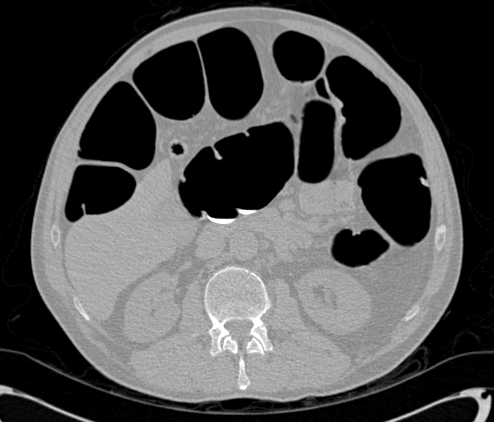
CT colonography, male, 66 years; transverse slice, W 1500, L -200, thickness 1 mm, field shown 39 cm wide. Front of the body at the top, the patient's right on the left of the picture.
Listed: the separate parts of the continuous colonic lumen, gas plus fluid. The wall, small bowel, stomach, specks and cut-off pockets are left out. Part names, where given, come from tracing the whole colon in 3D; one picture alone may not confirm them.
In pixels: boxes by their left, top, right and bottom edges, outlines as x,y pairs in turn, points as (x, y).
Patient supine (lying on the back): fluid settles along the back wall.
The slice lies about 8 cm above the top of the iliac crests. Colon lumen: 9 pieces.
1. Colon, on the patient's right: (l=65, t=166, r=135, b=220); 3.5 cm wide; filled with gas.
2. Colon, on the patient's right: (l=78, t=82, r=155, b=169); 5.0 cm wide; gas-filled, no fluid.
3. Colon, on the patient's right: (l=133, t=41, r=204, b=119); 4.8 cm wide; gas only.
4. Colon, across the midline: (l=179, t=123, r=293, b=223); 5.2 cm wide; under 5% fluid, tagged bright, near 1260 HU, fluid at (l=206, t=213, r=233, b=223).
5. Colon, near the midline: (l=198, t=28, r=262, b=118); 4.2 cm wide; filled with gas.
6. Colon, on the patient's left: (l=316, t=78, r=328, b=97); 0.6 cm wide; gas-filled, no fluid.
7. Colon, on the patient's left: outline (342,56,356,61,383,83,399,107,399,125,393,136,355,159,344,153,344,103,331,90,326,74,332,60); 4.2 cm wide; filled with gas.
8. Colon, on the patient's left: (l=332, t=230, r=388, b=266); 2.3 cm wide; filled with gas.
9. Colon, on the patient's left: (l=358, t=154, r=430, b=244); 4.7 cm wide; gas-filled, no fluid.
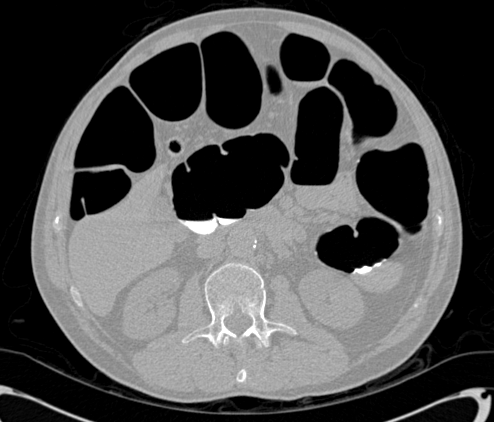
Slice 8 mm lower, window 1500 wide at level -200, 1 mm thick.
8 separate pieces of colon lumen.
1. Colon, on the patient's right: (l=70, t=169, r=130, b=219); 2.8 cm wide; gas only.
2. Colon, on the patient's right: (l=74, t=86, r=155, b=171); 4.9 cm wide; gas only.
3. Colon, on the patient's right: (l=129, t=43, r=201, b=120); 5.0 cm wide; gas-filled, no fluid.
4. Colon, across the midline: (l=172, t=134, r=288, b=236); 5.2 cm wide; about 10% fluid, tagged (800 HU), fluid at (l=178, t=214, r=237, b=236).
5. Colon, near the midline: (l=201, t=32, r=261, b=128); 4.3 cm wide; gas-filled, no fluid.
6. Colon, on the patient's left: (l=316, t=218, r=397, b=273); 3.0 cm wide; 5% of it is fluid, tagged bright, near 950 HU, fluid at (l=354, t=261, r=381, b=273).
7. Colon, on the patient's left: outline (339,60,353,62,370,75,375,85,389,93,396,116,386,133,378,136,363,135,356,141,353,120,345,98,328,80,332,68); 3.5 cm wide; no fluid.
8. Colon, on the patient's left: (l=356, t=143, r=428, b=232); 5.0 cm wide; gas only.
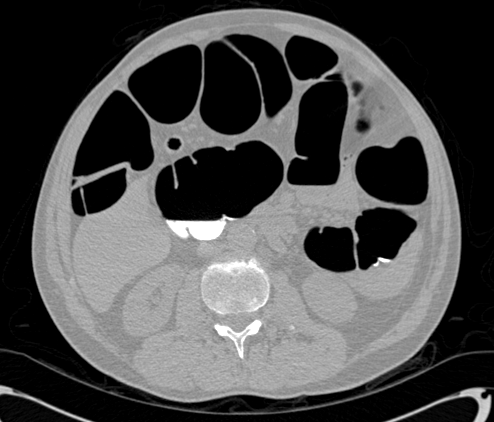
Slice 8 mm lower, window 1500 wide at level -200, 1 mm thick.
Colon lumen: 9 pieces.
1. Colon, on the patient's right: (l=72, t=188, r=84, b=215); 0.8 cm wide; no fluid.
2. Colon, on the patient's right: outline (115,91,125,94,145,118,152,160,143,169,135,169,128,160,123,160,88,174,74,175,80,145,96,114); 4.5 cm wide; gas-filled, no fluid.
3. Colon, on the patient's right: outline (124,168,125,187,121,195,109,206,98,211,88,212,83,186); 2.3 cm wide; gas only.
4. Colon, on the patient's right: (l=128, t=45, r=200, b=122); 4.8 cm wide; no fluid.
5. Colon, near the midline: (l=156, t=141, r=282, b=240); 5.4 cm wide; about 15% fluid, tagged (820 HU), up to 21 mm deep, fluid at (l=164, t=214, r=234, b=240).
6. Colon, near the midline: (l=200, t=42, r=260, b=133); 4.6 cm wide; gas-filled, no fluid.
7. Colon, on the patient's left: (l=304, t=227, r=355, b=271); 3.1 cm wide; no fluid.
8. Colon, on the patient's left: (l=355, t=208, r=415, b=268); 3.6 cm wide; a little fluid, contrast-tagged, about 850 HU, up to 5 mm deep, fluid at (l=378, t=257, r=391, b=262).
9. Colon, on the patient's left: (l=356, t=137, r=427, b=204); 4.3 cm wide; gas only.